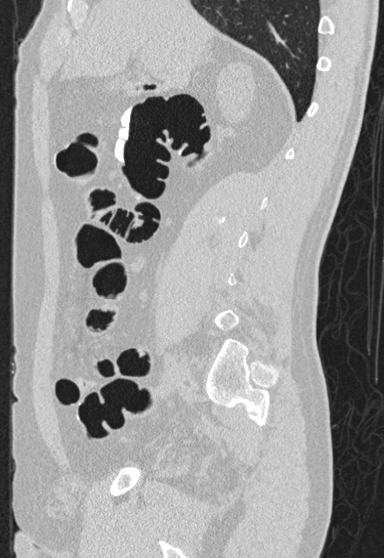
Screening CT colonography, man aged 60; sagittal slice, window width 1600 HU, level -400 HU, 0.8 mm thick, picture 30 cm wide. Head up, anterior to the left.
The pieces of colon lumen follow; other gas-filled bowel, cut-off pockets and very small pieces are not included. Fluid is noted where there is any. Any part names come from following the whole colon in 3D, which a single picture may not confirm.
Pixels: a box is [left, top, right, bottom], an outline [x, y, x, y, ...], a point [x, y].
Position: prone, as the fluid layers on the anterior side.
The plane lies 4 cm right of the midline. The open lumen of the colon shows in 3 places.
1. Transverse colon: [57, 133, 96, 175]; 2.3 cm wide.
2. Sigmoid colon: outline [118, 379, 133, 382, 139, 391, 144, 389, 148, 393, 149, 402, 143, 410, 136, 412, 122, 406, 120, 409, 123, 417, 122, 425, 113, 428, 102, 419, 100, 425, 106, 434, 99, 437, 92, 436, 81, 420, 79, 407, 92, 393, 96, 393, 99, 403, 103, 404, 105, 399, 101, 389]; 2.2 cm wide.
3. Transverse colon running into the right colic (hepatic) flexure: outline [181, 94, 189, 95, 201, 106, 200, 115, 205, 121, 198, 129, 207, 126, 209, 136, 198, 158, 196, 152, 182, 155, 189, 145, 187, 141, 173, 148, 174, 138, 166, 128, 161, 131, 164, 140, 157, 136, 155, 141, 164, 146, 169, 160, 155, 161, 167, 167, 168, 172, 164, 178, 156, 177, 164, 183, 160, 195, 148, 198, 131, 185, 123, 170, 125, 162, 114, 154, 123, 126, 121, 119, 127, 110, 148, 98, 162, 97, 167, 101]; 3.1 cm wide; 10% of it is fluid, contrast-tagged, about 1220 HU, fluid at [114, 109, 132, 161].